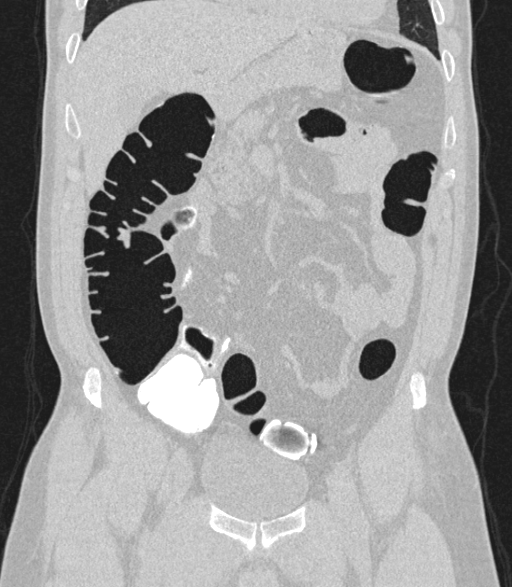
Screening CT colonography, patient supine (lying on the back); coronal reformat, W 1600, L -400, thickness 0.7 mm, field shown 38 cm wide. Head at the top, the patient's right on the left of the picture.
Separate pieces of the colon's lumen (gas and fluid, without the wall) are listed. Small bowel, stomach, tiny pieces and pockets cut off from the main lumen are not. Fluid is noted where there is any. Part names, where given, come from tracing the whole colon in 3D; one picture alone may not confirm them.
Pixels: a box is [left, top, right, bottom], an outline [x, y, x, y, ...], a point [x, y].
8 separate pieces of colon lumen.
| Part | Side | Place | Width | Content |
| --- | --- | --- | --- | --- |
| stretch from the right colic (hepatic) flexure to the cecum-ascending junction | on the patient's right | outline [183, 94, 201, 96, 213, 113, 205, 116, 213, 133, 204, 155, 184, 153, 200, 162, 194, 181, 172, 194, 151, 179, 165, 198, 156, 204, 142, 195, 153, 210, 133, 207, 144, 221, 134, 226, 122, 220, 125, 227, 116, 227, 115, 238, 125, 249, 134, 232, 160, 241, 162, 249, 142, 263, 169, 256, 174, 277, 162, 285, 171, 290, 159, 297, 174, 297, 174, 303, 162, 312, 181, 309, 173, 345, 142, 379, 129, 384, 100, 344, 110, 337, 98, 336, 92, 322, 102, 311, 91, 308, 89, 295, 98, 290, 89, 290, 89, 277, 110, 272, 89, 270, 93, 267, 85, 261, 105, 251, 85, 255, 84, 238, 88, 228, 106, 239, 110, 235, 105, 225, 89, 224, 92, 212, 108, 214, 92, 209, 90, 201, 99, 191, 116, 198, 104, 185, 118, 184, 106, 177, 112, 158, 121, 151, 135, 164, 123, 148, 127, 136, 136, 132, 151, 148, 141, 122] | 4.6 cm | gas |
| cecum | on the patient's right | [138, 353, 217, 432] | 4.5 cm | filled with fluid, tagged (900 HU) |
| sigmoid colon | near the midline | [222, 353, 255, 399] | 2.4 cm | gas |
| sigmoid colon near the rectum | near the midline | outline [256, 392, 261, 392, 264, 395, 264, 402, 256, 412, 252, 414, 245, 414, 234, 408, 235, 405, 245, 400, 247, 397] | 1.2 cm | gas |
| sigmoid colon | near the midline | outline [257, 420, 264, 420, 262, 430, 273, 420, 296, 424, 308, 436, 313, 435, 315, 437, 316, 446, 313, 450, 307, 451, 297, 458, 283, 456, 261, 440, 261, 429, 257, 434, 252, 432, 250, 425] | 2.5 cm | both gas and fluid |
| left colic (splenic) flexure | on the patient's left | [344, 40, 414, 92] | 3.4 cm | gas |
| junction of the sigmoid and descending colon | on the patient's left | [359, 339, 394, 378] | 2.3 cm | gas |
| descending colon | on the patient's left | [382, 152, 436, 235] | 2.9 cm | gas |